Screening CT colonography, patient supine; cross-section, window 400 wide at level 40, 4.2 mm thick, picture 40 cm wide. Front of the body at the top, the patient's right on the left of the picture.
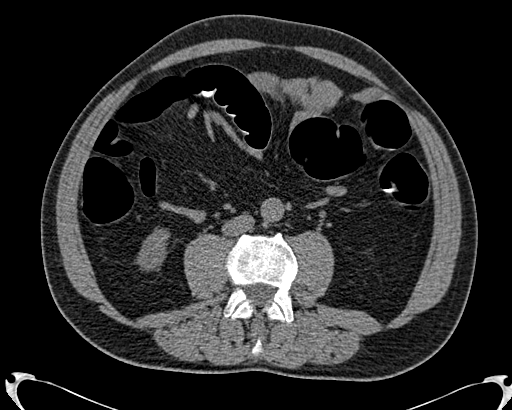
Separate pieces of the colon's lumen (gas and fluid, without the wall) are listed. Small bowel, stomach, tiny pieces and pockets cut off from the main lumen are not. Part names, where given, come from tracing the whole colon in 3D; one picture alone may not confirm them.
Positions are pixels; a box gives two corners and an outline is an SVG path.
The slice lies about 5 cm above the top of the iliac crests. 4 separate pieces of colon lumen.
| Part | Side | Place | Width | Content |
| --- | --- | --- | --- | --- |
| ascending colon | on the patient's right | x1=84 y1=158 x2=132 y2=221 | 2.8 cm | no fluid |
| sigmoid colon | on the patient's left | x1=290 y1=119 x2=360 y2=178 | 3.0 cm | gas only |
| sigmoid colon | on the patient's left | x1=369 y1=102 x2=409 y2=146 | 2.7 cm | no fluid |
| descending colon | on the patient's left | outline M400 154L409 155L425 177V195L419 201L407 202L401 198L399 196L405 194L403 187L385 172L388 164Z | 2.1 cm | gas-filled, no fluid |